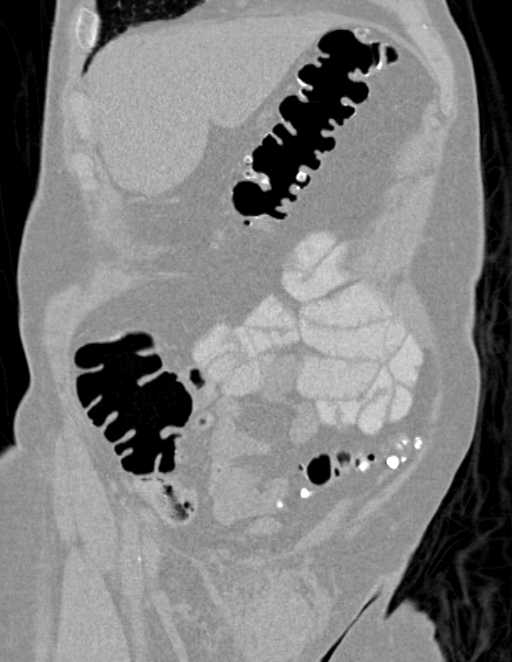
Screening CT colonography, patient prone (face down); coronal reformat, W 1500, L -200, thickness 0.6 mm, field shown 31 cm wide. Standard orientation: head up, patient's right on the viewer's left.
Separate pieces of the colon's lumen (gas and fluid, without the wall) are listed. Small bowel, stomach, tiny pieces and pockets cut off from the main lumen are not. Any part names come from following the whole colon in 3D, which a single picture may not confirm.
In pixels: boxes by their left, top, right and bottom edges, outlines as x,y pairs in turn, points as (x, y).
Colon lumen: 3 pieces.
1. Cecum, on the patient's right: outline (139,333,150,338,151,344,145,349,151,348,152,351,142,351,140,347,135,354,138,357,157,355,160,365,152,372,140,375,135,380,136,384,143,386,165,371,170,375,173,373,191,401,190,412,183,425,169,423,158,431,160,439,174,434,173,468,167,471,159,469,163,456,161,451,154,457,151,471,134,473,131,469,125,469,122,459,130,456,134,449,127,446,117,453,115,447,135,436,136,429,129,428,116,440,109,440,105,431,116,420,119,411,112,410,100,425,96,425,88,413,103,396,96,395,84,407,78,394,77,378,85,373,96,373,105,365,103,362,90,367,78,365,75,359,78,350,89,343,113,343,127,335); 2.9 cm wide; almost all gas.
2. Transverse colon near the splenic flexure, on the patient's left: outline (336,30,350,31,369,48,378,43,377,62,373,57,366,72,355,67,346,73,367,87,365,98,339,97,340,105,353,111,341,124,328,118,333,128,319,130,334,144,313,150,315,169,297,167,294,179,309,179,302,187,292,182,287,191,295,199,281,197,274,206,284,213,282,219,267,212,242,214,234,188,251,182,262,192,272,189,269,175,255,171,253,152,268,135,283,144,273,131,278,124,297,134,280,106,289,96,310,101,302,91,314,87,299,71,307,64,321,67,319,58,330,54,319,43); 2.1 cm wide; gas-filled; some tagged residue lies along the wall.
3. Sigmoid colon, on the patient's left: (l=308, t=456, r=329, b=483); 1.3 cm wide; filled with gas.